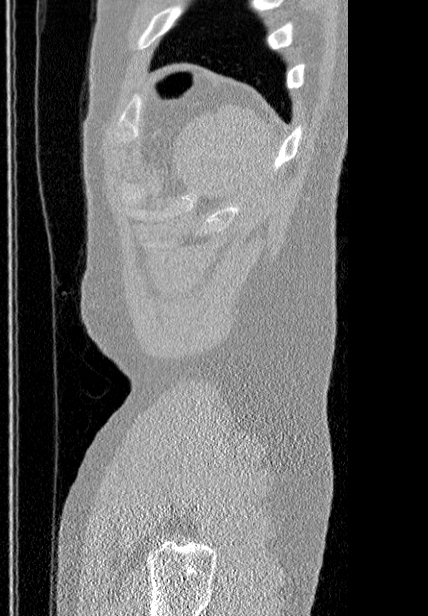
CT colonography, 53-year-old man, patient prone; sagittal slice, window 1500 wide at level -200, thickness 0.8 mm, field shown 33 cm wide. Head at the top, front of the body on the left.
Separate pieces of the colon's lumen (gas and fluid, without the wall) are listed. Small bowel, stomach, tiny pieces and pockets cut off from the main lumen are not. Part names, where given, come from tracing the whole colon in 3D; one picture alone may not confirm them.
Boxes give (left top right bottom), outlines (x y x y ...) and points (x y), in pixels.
The plane lies 14 cm left of the midline. Colon lumen: one piece.
Colon at (157 72 191 97): 1.6 cm wide, filled with gas.